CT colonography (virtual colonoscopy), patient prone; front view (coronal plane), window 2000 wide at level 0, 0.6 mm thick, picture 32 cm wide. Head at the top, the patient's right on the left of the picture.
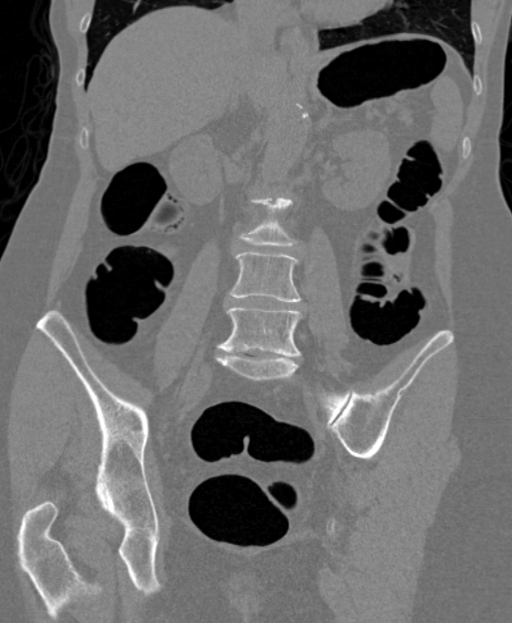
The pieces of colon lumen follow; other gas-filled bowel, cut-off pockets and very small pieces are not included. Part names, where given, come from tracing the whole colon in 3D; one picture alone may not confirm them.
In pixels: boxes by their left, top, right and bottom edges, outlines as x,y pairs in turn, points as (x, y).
10 separate pieces of colon lumen.
Ascending colon, on the patient's right, at (l=86, t=247, r=172, b=342): 3.3 cm wide, gas only. Hepatic flexure, on the patient's right, at (l=102, t=162, r=165, b=234): 3.1 cm wide, no fluid. Rectum, near the midline, at (l=189, t=475, r=287, b=545): 4.1 cm wide, filled with gas. Sigmoid colon, near the midline, at (l=192, t=402, r=312, b=461): 3.1 cm wide, gas only. Upper rectum or lowest sigmoid colon, near the midline, at (l=269, t=484, r=295, b=507): 1.1 cm wide, gas only. Descending colon, on the patient's left, at outline (413,289,418,290,424,302,417,310,416,324,408,332,394,342,381,344,361,337,356,332,351,321,351,308,357,296,362,301,378,302,378,306,382,308,387,302,393,304,403,290,412,294): 2.3 cm wide, gas only. Descending colon, on the patient's left, at (l=358, t=283, r=385, b=296): 0.8 cm wide, gas-filled, no fluid. Descending colon, on the patient's left, at (l=364, t=262, r=382, b=275): 0.7 cm wide, gas only. Descending colon, on the patient's left, at (l=378, t=201, r=403, b=223): 1.0 cm wide, gas-filled, no fluid. Descending colon near the splenic flexure, on the patient's left, at outline (418,142,426,142,431,147,440,169,437,174,440,186,432,195,428,192,424,194,426,198,424,204,417,205,414,210,408,210,391,199,388,192,391,185,400,182,398,174,403,160,416,159,409,155,408,151): 2.2 cm wide, filled with gas.